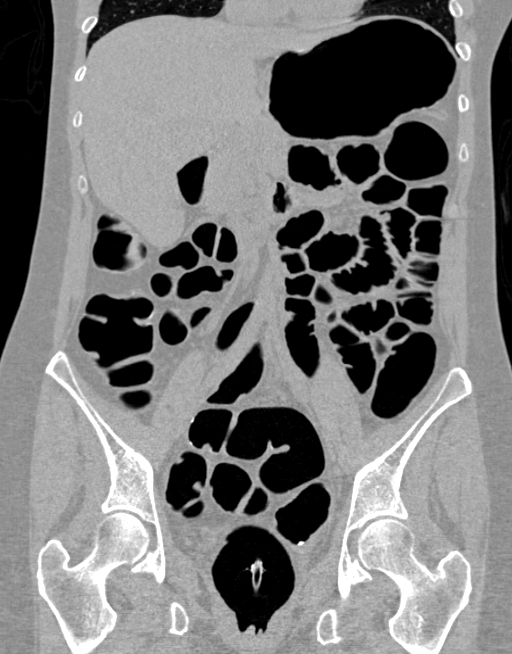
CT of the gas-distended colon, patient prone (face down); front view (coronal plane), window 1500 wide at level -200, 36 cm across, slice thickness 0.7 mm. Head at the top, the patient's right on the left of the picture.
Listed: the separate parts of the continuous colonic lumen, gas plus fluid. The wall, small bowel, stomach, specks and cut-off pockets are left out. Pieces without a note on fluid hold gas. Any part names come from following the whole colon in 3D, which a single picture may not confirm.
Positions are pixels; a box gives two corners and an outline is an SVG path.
Colon lumen: 16 pieces.
| Part | Side | Place | Width |
| --- | --- | --- | --- |
| cecum | on the patient's right | x1=79 y1=295 x2=152 y2=366 | 2.9 cm |
| right colic (hepatic) flexure | on the patient's right | x1=93 y1=230 x2=130 y2=269 | 2.1 cm |
| right colic (hepatic) flexure | on the patient's right | x1=98 y1=216 x2=113 y2=228 | 0.7 cm |
| cecum | on the patient's right | x1=109 y1=362 x2=152 y2=386 | 1.4 cm |
| cecum | on the patient's right | x1=122 y1=391 x2=148 y2=406 | 1.1 cm |
| sigmoid colon | on the patient's right | outline M186 453L202 457L205 464V478L203 485L200 480H196L191 486L198 495L188 499L178 509H175L167 501L166 491L172 466L182 463L184 461L182 455Z | 1.8 cm |
| sigmoid colon | on the patient's right | x1=184 y1=502 x2=202 y2=517 | 0.7 cm |
| sigmoid colon | on the patient's right | x1=189 y1=409 x2=231 y2=451 | 2.2 cm |
| sigmoid colon | near the midline | x1=210 y1=463 x2=250 y2=510 | 2.4 cm |
| rectum | near the midline | outline M243 527L265 530L276 539L293 572L290 594L269 616L264 630L259 627L256 633L254 623L243 630L239 628L236 612L219 592L212 573L221 550L229 542L228 536Z (without the non-lumen island at outline M257 556L261 558L263 562V567L267 570L262 574L261 585L257 593L258 595L256 596L253 593V589L251 586V573L248 570H242L248 567Z) | 2.4 cm |
| sigmoid colon | near the midline | x1=227 y1=408 x2=323 y2=491 | 2.6 cm |
| sigmoid colon | near the midline | x1=245 y1=489 x2=266 y2=513 | 1.1 cm |
| sigmoid colon | on the patient's left | outline M316 483L329 496L326 517L306 539H300L294 543L278 529L276 513L280 508L291 503L303 490Z | 2.6 cm |
| sigmoid colon near the descending colon | on the patient's left | outline M419 332L428 334L434 343L431 372L424 385L401 411L387 418L380 416L372 408L379 374L388 357L397 352L393 347Z | 3.0 cm |
| descending colon | on the patient's left | x1=385 y1=122 x2=447 y2=179 | 3.8 cm |
| sigmoid-descending junction | on the patient's left | x1=387 y1=323 x2=408 y2=339 | 1.1 cm |